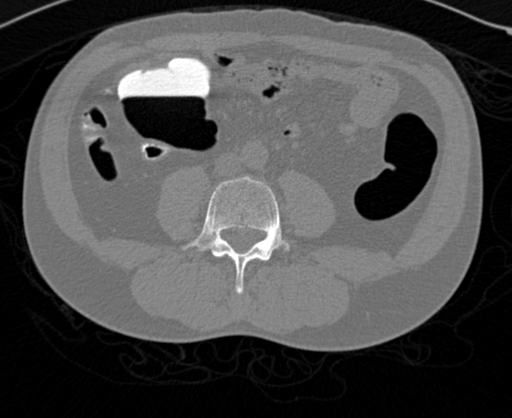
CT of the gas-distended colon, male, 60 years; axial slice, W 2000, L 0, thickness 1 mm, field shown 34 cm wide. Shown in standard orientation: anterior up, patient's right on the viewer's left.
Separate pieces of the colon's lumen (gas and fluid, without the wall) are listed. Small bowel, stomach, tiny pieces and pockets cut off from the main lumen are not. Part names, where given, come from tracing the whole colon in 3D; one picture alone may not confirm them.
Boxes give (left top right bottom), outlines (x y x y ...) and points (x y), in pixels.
Position: prone, as the fluid layers on the anterior side.
Height: about 2 cm above the iliac crests. 2 separate pieces of colon lumen.
1. Cecum, on the patient's right: (120 58 216 149); 4.7 cm wide; fluid fills about 45%, tagged (940 HU), up to 28 mm deep, fluid at (120 58 204 100).
2. Descending colon, on the patient's left: outline (401 114 411 114 422 121 435 139 435 156 425 183 412 200 389 216 371 219 358 211 355 195 361 185 374 180 384 170 396 169 385 160 385 151 388 127); 3.2 cm wide; gas-filled, no fluid.